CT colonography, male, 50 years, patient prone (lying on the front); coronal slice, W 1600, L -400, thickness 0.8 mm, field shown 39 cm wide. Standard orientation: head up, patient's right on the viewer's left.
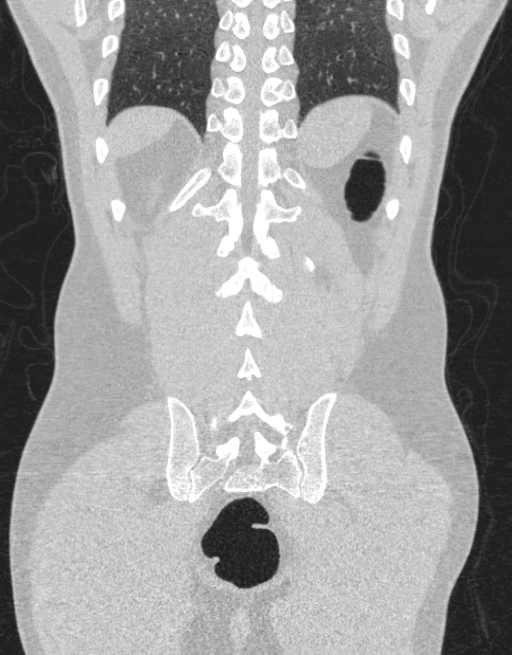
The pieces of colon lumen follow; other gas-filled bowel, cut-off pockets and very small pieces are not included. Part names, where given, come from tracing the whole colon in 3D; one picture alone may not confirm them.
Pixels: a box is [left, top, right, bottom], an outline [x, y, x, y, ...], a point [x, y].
Colon lumen: 2 pieces.
1. Rectum, near the midline: [202, 498, 278, 586]; 4.3 cm wide; no fluid.
2. Descending colon, on the patient's left: [345, 160, 383, 220]; 2.7 cm wide; filled with gas.